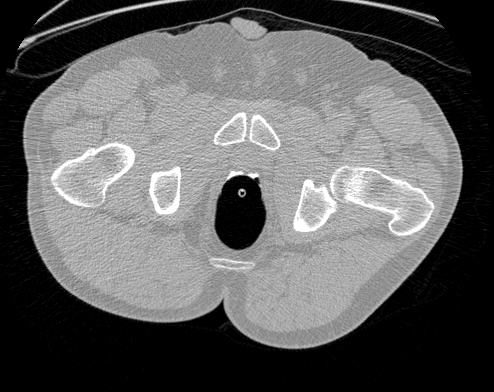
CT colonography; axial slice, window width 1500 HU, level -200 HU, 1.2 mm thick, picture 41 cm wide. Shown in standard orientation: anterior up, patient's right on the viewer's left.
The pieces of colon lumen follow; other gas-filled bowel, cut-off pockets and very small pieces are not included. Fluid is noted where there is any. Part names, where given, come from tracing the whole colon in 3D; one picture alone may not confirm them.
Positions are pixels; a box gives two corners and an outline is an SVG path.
Position: prone, as the fluid layers on the anterior side.
The slice lies about 17 cm below the iliac crests. The open lumen of the colon shows in one place.
1. Rectum, near the midline: x1=215 y1=171 x2=265 y2=248; 4.0 cm wide; about 5% fluid, tagged bright, near 670 HU, fluid at x1=227 y1=171 x2=257 y2=180.
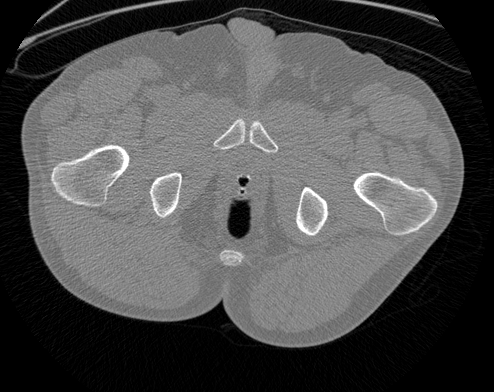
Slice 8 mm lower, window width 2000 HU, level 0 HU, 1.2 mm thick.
One piece of colon lumen.
1. Rectum, near the midline: x1=229 y1=201 x2=249 y2=237; 1.6 cm wide.